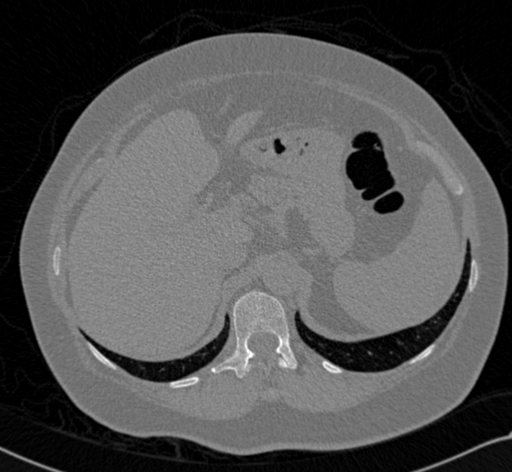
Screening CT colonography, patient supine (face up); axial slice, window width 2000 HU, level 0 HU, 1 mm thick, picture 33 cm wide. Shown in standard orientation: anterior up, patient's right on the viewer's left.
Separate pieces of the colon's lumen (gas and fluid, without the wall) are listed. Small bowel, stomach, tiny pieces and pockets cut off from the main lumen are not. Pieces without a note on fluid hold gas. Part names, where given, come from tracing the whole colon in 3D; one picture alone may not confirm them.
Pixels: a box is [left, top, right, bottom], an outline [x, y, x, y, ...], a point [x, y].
Level: about 13 cm above the top of the iliac crests. The open lumen of the colon shows in 2 places.
1. Left colic (splenic) flexure, on the patient's left: outline [365, 132, 375, 134, 379, 140, 381, 147, 375, 142, 372, 148, 382, 151, 386, 169, 393, 181, 389, 188, 369, 199, 362, 196, 367, 188, 357, 188, 346, 168, 350, 155, 361, 149, 353, 146, 355, 138]; 2.5 cm wide.
2. Left colic (splenic) flexure, on the patient's left: [374, 192, 402, 212]; 1.1 cm wide.
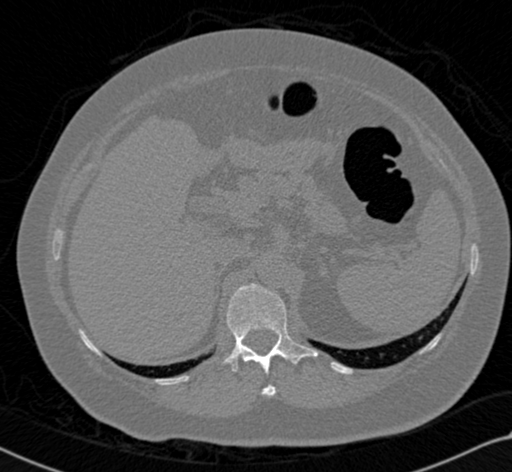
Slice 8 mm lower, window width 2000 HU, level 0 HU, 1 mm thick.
2 separate pieces of colon lumen.
1. Transverse colon, on the patient's left: [283, 83, 315, 115]; 1.9 cm wide.
2. Left colic (splenic) flexure, on the patient's left: [344, 127, 412, 222]; 2.8 cm wide.
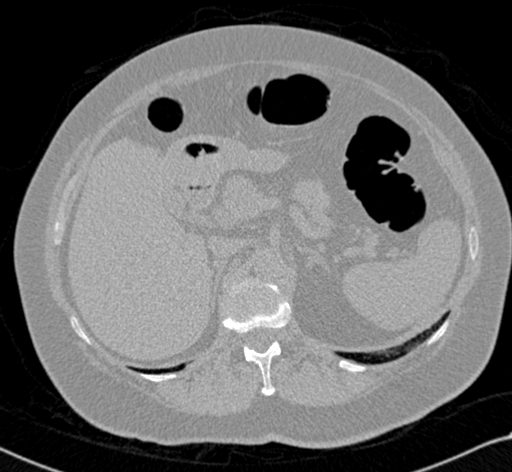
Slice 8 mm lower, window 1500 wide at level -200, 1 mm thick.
3 separate pieces of colon lumen.
1. Right colic (hepatic) flexure, on the patient's right: [148, 98, 181, 131]; 2.0 cm wide.
2. Transverse colon, near the midline: [248, 75, 328, 123]; 3.1 cm wide.
3. Left colic (splenic) flexure, on the patient's left: outline [374, 116, 390, 120, 409, 138, 404, 154, 398, 149, 393, 152, 396, 161, 376, 161, 389, 166, 380, 173, 386, 175, 395, 169, 397, 174, 409, 176, 410, 186, 421, 193, 424, 201, 422, 216, 400, 231, 391, 228, 388, 219, 378, 222, 368, 213, 356, 190, 348, 187, 344, 174, 344, 165, 349, 160, 347, 149, 359, 124]; 3.0 cm wide.